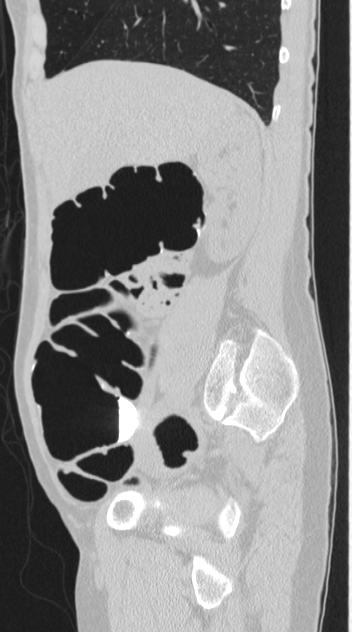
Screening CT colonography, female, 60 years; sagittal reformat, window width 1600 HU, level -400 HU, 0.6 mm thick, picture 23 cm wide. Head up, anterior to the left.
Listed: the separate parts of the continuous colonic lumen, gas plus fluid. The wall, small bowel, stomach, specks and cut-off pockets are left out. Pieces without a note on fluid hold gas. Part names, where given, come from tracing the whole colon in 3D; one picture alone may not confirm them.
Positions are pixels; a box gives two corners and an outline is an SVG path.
Position: supine (lying on the back), as the fluid layers on the posterior side.
The plane lies 5 cm right of the midline. 2 separate pieces of colon lumen.
1. Cecum near the ascending colon: x1=32 y1=312 x2=142 y2=459; 4.6 cm wide; about 5% fluid, tagged (1800 HU), up to 14 mm deep, fluid at x1=116 y1=397 x2=137 y2=442.
2. Transverse colon running into the hepatic flexure: x1=51 y1=163 x2=203 y2=289; 4.6 cm wide.